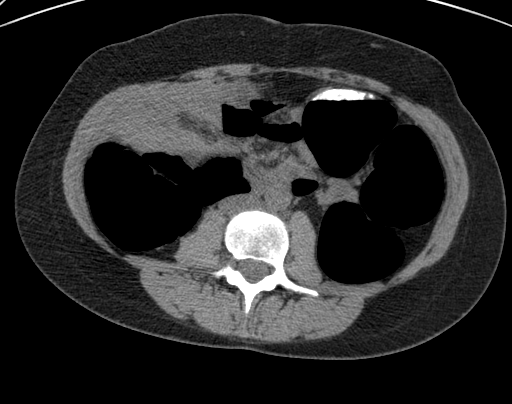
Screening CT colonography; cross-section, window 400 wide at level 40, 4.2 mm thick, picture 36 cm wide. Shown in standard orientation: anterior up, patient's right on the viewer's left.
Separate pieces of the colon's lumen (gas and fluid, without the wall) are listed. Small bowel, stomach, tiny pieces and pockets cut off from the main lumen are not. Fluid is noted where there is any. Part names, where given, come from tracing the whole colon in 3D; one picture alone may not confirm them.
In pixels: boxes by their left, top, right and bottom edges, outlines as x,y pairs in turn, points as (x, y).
Position: prone (face down), as the fluid layers on the front side.
Level: about 6 cm above the iliac crests. Colon lumen: 4 pieces.
1. Colon, on the patient's right: (l=86, t=153, r=199, b=249); 5.2 cm wide.
2. Colon, on the patient's left: (l=304, t=89, r=395, b=175); 4.8 cm wide; fluid fills about 10%, tagged (380 HU), up to 10 mm deep, fluid at (l=318, t=89, r=382, b=102).
3. Colon, on the patient's left: (l=319, t=204, r=401, b=281); 4.4 cm wide.
4. Colon, on the patient's left: (l=362, t=126, r=441, b=226); 4.6 cm wide.